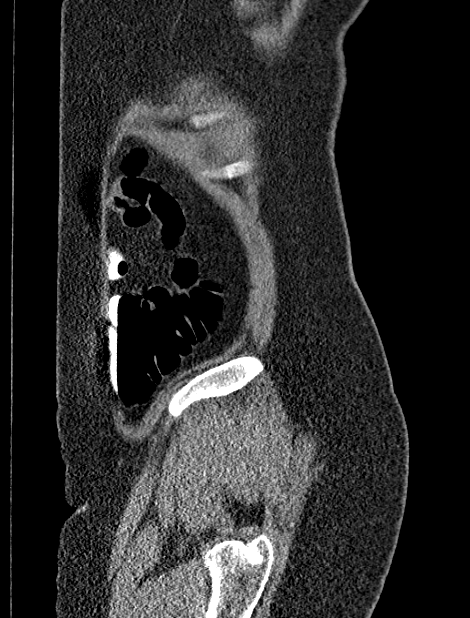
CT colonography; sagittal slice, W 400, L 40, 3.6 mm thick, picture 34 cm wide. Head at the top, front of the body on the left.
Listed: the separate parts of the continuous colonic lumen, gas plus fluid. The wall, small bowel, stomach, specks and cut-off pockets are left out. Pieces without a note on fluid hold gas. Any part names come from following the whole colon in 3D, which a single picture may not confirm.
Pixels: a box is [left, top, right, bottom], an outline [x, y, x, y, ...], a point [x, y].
Position: prone (face down), as the fluid layers on the front side.
The plane lies 16 cm right of the midline. Colon lumen: one piece.
1. Colon: outline [153, 288, 164, 291, 171, 301, 185, 296, 190, 304, 195, 293, 209, 293, 216, 306, 210, 315, 210, 326, 194, 313, 203, 331, 199, 337, 190, 316, 182, 309, 178, 311, 193, 341, 175, 325, 172, 332, 188, 344, 186, 352, 177, 350, 178, 361, 163, 373, 158, 354, 153, 351, 151, 361, 159, 378, 156, 381, 145, 370, 147, 381, 153, 385, 151, 391, 144, 400, 127, 401, 112, 378, 109, 303, 115, 296, 132, 296, 135, 305, 138, 298, 140, 311, 145, 302, 147, 311, 155, 312, 158, 305, 149, 293]; 3.5 cm wide; 10% of it is fluid, tagged bright, near 680 HU, up to 11 mm deep, fluid at [109, 296, 123, 388].